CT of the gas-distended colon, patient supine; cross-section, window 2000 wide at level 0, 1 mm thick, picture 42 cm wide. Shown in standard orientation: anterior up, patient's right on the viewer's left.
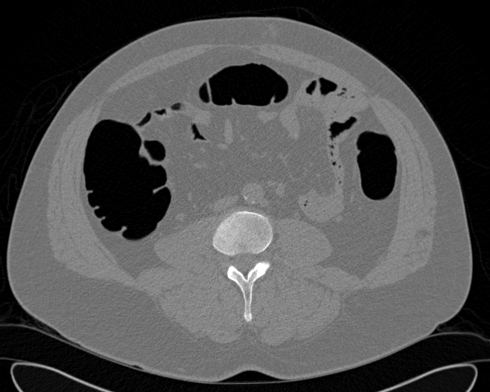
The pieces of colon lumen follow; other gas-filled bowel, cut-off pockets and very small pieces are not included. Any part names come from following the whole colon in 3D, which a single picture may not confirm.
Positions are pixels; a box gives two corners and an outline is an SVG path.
Level: about 3 cm above the iliac crests. Colon lumen: 5 pieces.
1. Cecum near the ascending colon, on the patient's right: x1=84 y1=120 x2=170 y2=238; 5.3 cm wide; gas only.
2. Cecum, on the patient's right: x1=145 y1=141 x2=164 y2=160; 1.3 cm wide; no fluid.
3. Sigmoid colon, on the patient's right: x1=200 y1=84 x2=208 y2=101; 0.6 cm wide; gas-filled, no fluid.
4. Sigmoid colon, across the midline: x1=209 y1=63 x2=287 y2=105; 3.4 cm wide; filled with gas.
5. Descending colon, on the patient's left: x1=357 y1=132 x2=396 y2=198; 3.2 cm wide; gas only.